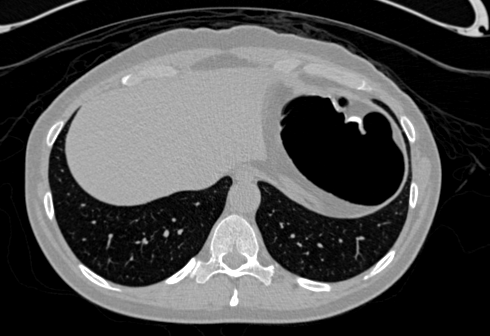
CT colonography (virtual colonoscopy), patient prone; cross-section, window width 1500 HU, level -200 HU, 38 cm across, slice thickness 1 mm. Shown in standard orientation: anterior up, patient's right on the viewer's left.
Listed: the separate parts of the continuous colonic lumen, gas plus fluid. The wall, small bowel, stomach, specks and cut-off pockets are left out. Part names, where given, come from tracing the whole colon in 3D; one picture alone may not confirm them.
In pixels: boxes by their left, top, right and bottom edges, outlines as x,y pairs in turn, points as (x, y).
Level: about 22 cm above the iliac crests. Colon lumen: one piece.
Left colic (splenic) flexure running into the transverse colon, on the patient's left, at (l=281, t=96, r=403, b=204): 5.4 cm wide, gas, with bright residue at its wall.